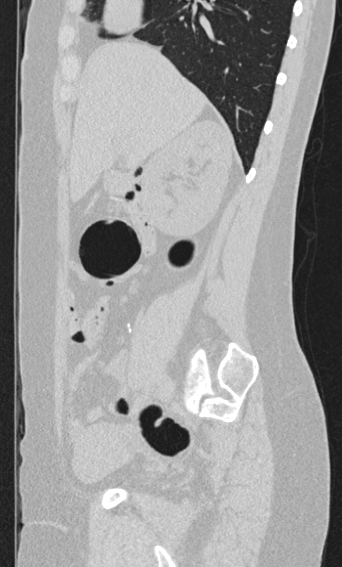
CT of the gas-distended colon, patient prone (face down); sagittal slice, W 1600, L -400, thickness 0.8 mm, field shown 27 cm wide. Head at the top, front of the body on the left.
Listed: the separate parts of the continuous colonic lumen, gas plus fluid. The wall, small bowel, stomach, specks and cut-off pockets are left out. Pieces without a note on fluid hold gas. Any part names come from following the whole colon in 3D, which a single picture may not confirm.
Pixels: a box is [left, top, right, bottom], an outline [x, y, x, y, ...], a point [x, y].
The plane lies 5 cm right of the midline. Colon lumen: 3 pieces.
Transverse colon at [80, 221, 140, 277]: 3.9 cm wide. Sigmoid colon at outline [151, 405, 160, 409, 160, 416, 153, 422, 153, 427, 159, 427, 166, 419, 172, 420, 187, 431, 188, 442, 185, 447, 171, 455, 160, 452, 149, 443, 143, 435, 140, 416, 143, 410]: 2.4 cm wide. Ascending colon near the right colic (hepatic) flexure at [169, 242, 192, 265]: 1.6 cm wide.